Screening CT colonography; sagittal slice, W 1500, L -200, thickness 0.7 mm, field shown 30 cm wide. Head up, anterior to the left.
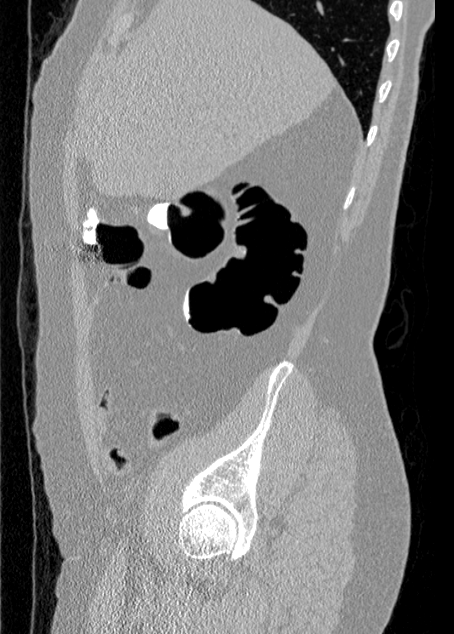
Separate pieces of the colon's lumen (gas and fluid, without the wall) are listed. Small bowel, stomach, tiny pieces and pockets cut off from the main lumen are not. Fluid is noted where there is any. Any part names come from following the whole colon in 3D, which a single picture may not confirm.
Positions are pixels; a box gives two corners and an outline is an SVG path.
Patient prone: fluid settles along the anterior wall.
The plane lies 8 cm right of the midline. 3 separate pieces of colon lumen.
1. Loop of colon: x1=83 y1=222 x2=142 y2=263; 2.3 cm wide; about 20% fluid, tagged bright, near 980 HU, up to 11 mm deep, fluid at x1=83 y1=222 x2=98 y2=244.
2. Loop of colon: outline M196 192L209 196L220 206L223 215L218 223L223 232L221 240L213 249L194 257L177 249L168 238L167 230L149 223L147 215L153 206L168 204L178 209L181 217H188L193 210L181 200L187 194Z; 2.7 cm wide; about 15% fluid, tagged (1310 HU), up to 16 mm deep, fluid at x1=147 y1=204 x2=170 y2=231.
3. Loop of colon: outline M253 187L261 188L275 204L282 206L289 213V221L298 223L305 232V248L293 250L295 255L302 256L301 272L294 269L290 273L299 278L298 284L286 302L278 303L270 294L262 297L264 303L277 309L274 320L265 329L250 335L243 334L237 326L200 331L185 318L186 292L202 282L214 284L231 258L246 257L248 249L237 243L236 229L254 220L253 216L240 218L257 204L239 210L237 199Z; 3.5 cm wide; a little fluid, contrast-tagged, about 990 HU, up to 5 mm deep, fluid at x1=184 y1=295 x2=191 y2=321.